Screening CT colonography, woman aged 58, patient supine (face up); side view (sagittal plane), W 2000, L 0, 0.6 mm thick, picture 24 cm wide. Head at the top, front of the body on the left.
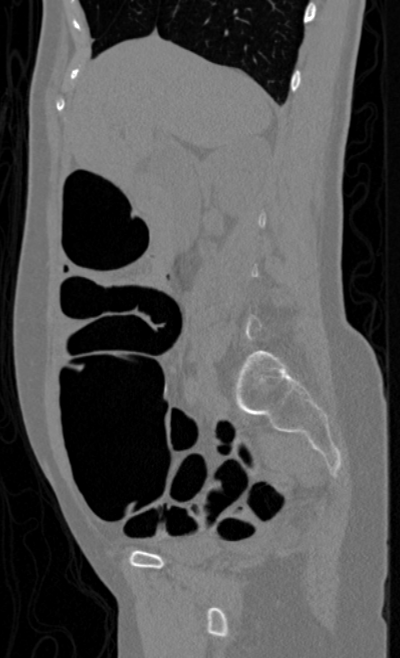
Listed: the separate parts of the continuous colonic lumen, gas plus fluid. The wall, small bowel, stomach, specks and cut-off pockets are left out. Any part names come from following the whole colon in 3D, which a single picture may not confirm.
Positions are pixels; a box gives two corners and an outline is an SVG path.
The plane lies 4 cm right of the midline. The open lumen of the colon shows in 5 places.
| Part | Place | Width | Content |
| --- | --- | --- | --- |
| colonic loop | x1=60 y1=355 x2=169 y2=520 | 6.2 cm | a trace of fluid |
| colonic loop | x1=62 y1=169 x2=148 y2=270 | 4.3 cm | gas-filled, no fluid |
| colonic loop | x1=171 y1=408 x2=197 y2=449 | 1.6 cm | gas only |
| colonic loop | x1=171 y1=454 x2=205 y2=501 | 1.7 cm | filled with gas |
| colonic loop | x1=217 y1=422 x2=233 y2=453 | 1.0 cm | gas-filled, no fluid |